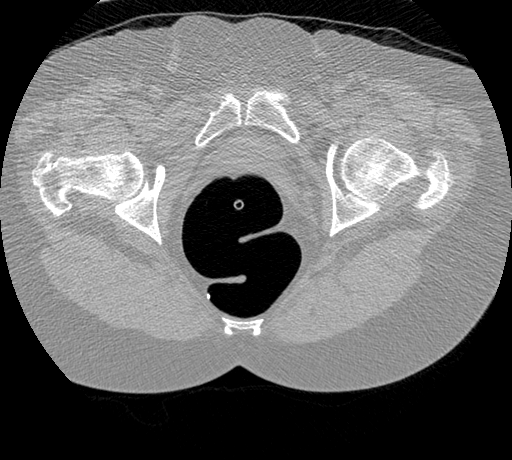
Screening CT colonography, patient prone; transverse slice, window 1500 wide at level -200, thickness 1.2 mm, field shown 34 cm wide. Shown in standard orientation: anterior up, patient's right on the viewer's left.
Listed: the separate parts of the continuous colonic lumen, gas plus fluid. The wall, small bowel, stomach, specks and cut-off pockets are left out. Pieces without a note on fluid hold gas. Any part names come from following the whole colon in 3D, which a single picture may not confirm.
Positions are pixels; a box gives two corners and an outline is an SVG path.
Height: about 12 cm below the iliac crests. One piece of colon lumen.
1. Rectum near the sigmoid colon, near the midline: x1=182 y1=176 x2=300 y2=317; 3.9 cm wide.